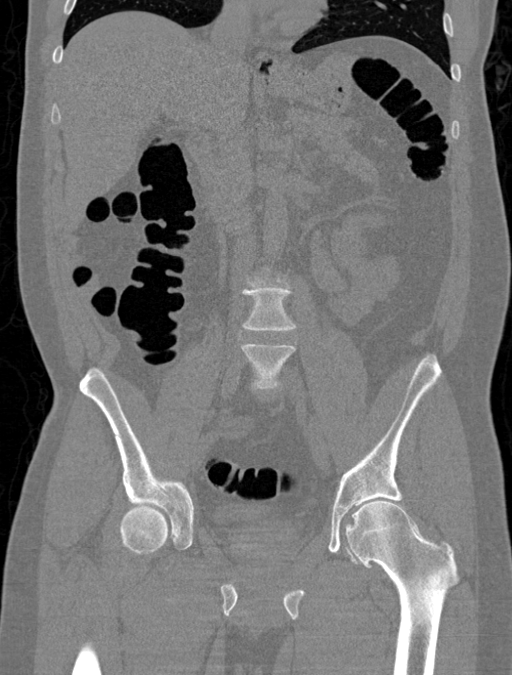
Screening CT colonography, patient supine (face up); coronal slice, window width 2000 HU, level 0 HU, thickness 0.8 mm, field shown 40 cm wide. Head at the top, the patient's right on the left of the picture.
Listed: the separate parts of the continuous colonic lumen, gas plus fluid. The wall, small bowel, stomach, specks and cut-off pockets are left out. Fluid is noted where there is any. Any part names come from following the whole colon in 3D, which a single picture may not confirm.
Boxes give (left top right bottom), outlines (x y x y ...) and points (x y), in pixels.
6 separate pieces of colon lumen.
1. Colon, on the patient's right: outline (144 249 178 257 182 262 180 271 164 270 166 276 177 278 181 283 168 286 166 291 180 294 183 302 179 308 167 312 167 317 175 323 169 332 175 341 165 350 174 355 169 361 157 364 148 362 145 357 159 352 141 347 138 344 141 335 122 325 118 314 123 292 129 286 144 286 142 281 132 278 137 266 152 266 138 259); 3.5 cm wide.
2. Colon, on the patient's right: (139 143 194 247); 3.3 cm wide.
3. Colon, on the patient's right: (208 463 230 485); 1.5 cm wide.
4. Colon, near the midline: (226 469 276 498); 1.8 cm wide.
5. Colon, on the patient's left: (352 58 399 98); 2.6 cm wide.
6. Colon, on the patient's left: outline (404 79 410 82 411 90 416 89 420 94 410 107 426 100 431 108 419 120 436 115 442 125 439 134 444 137 443 143 447 146 441 152 444 162 437 167 439 174 436 177 423 178 417 175 412 169 412 160 408 157 412 146 422 151 431 146 427 141 411 140 407 130 397 121 401 114 392 116 380 102); 2.0 cm wide.